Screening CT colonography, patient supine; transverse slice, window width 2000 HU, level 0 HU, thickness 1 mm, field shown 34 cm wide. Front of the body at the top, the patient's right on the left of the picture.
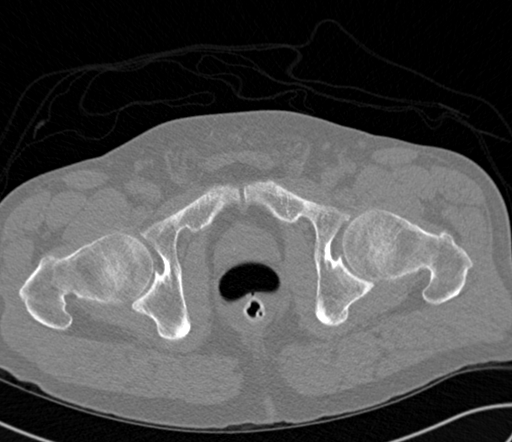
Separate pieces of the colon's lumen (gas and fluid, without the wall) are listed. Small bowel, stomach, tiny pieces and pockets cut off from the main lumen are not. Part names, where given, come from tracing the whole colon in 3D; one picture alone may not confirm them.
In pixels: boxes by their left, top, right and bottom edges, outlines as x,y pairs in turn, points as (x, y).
The slice lies about 16 cm below the top of the iliac crests. Colon lumen: one piece.
Rectum, near the midline, at (l=220, t=264, r=278, b=298): 1.8 cm wide, no fluid.